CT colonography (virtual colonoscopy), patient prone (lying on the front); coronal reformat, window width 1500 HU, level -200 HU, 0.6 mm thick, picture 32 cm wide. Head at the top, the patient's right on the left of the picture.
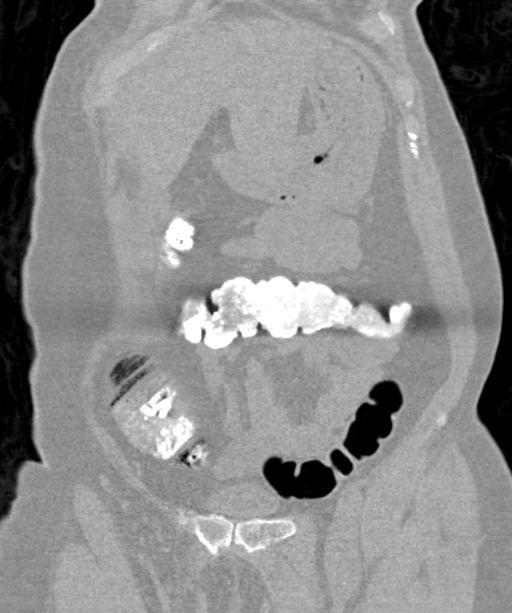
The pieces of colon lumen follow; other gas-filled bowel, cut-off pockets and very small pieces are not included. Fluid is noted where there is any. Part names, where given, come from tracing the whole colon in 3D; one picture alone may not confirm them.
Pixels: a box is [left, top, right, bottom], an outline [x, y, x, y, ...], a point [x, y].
6 separate pieces of colon lumen.
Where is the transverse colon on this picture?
Across the midline, outline [274, 277, 284, 277, 295, 284, 324, 284, 353, 307, 371, 308, 386, 322, 391, 319, 391, 307, 406, 303, 409, 310, 398, 333, 385, 338, 364, 334, 348, 325, 325, 326, 311, 333, 298, 326, 289, 336, 275, 336, 257, 326, 254, 334, 240, 333, 224, 345, 208, 345, 204, 335, 202, 343, 185, 338, 179, 330, 190, 312, 179, 316, 176, 312, 162, 315, 159, 311, 162, 305, 189, 303, 192, 294, 198, 294, 200, 302, 192, 304, 191, 309, 203, 307, 211, 315, 220, 309, 217, 292, 227, 281, 242, 278, 259, 282], 3.4 cm wide, fluid-filled, almost no gas, tagged (640 HU); on the patient's right, [165, 220, 192, 249], 1.5 cm wide, fluid-filled, almost no gas, tagged (1380 HU).
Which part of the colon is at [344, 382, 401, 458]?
Sigmoid colon, 2.0 cm wide.
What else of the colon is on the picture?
Cecum, on the patient's right, outline [164, 388, 176, 393, 169, 414, 174, 415, 185, 406, 197, 425, 197, 431, 180, 448, 166, 457, 157, 457, 132, 443, 114, 413, 141, 404], 3.0 cm wide, filled with fluid, contrast-tagged, about 400 HU.
Sigmoid colon, near the midline, [264, 458, 335, 497], 2.1 cm wide.
Sigmoid colon, on the patient's left, [331, 450, 351, 473], 0.8 cm wide.